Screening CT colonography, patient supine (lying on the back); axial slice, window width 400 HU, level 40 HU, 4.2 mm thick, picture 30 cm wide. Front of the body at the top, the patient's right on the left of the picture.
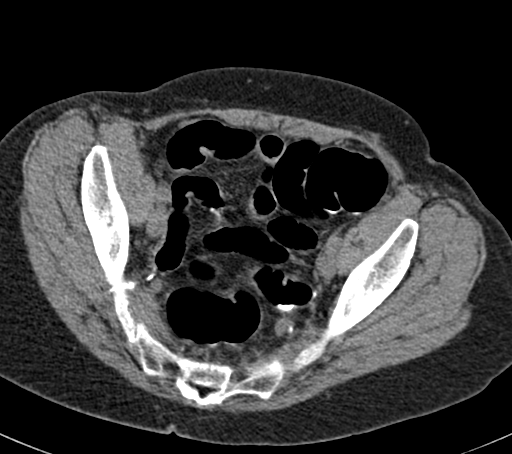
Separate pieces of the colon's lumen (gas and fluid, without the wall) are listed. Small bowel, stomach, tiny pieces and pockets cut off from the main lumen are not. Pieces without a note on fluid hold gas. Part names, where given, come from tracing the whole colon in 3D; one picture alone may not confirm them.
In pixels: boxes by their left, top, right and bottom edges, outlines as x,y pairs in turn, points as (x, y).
Height: about 8 cm below the top of the iliac crests. Colon lumen: 3 pieces.
1. Sigmoid colon near the rectum, on the patient's right: (l=170, t=290, r=258, b=341); 2.7 cm wide.
2. Sigmoid colon, near the midline: outline (266,269,268,270,269,276,276,272,281,274,278,282,279,289,286,288,291,282,296,286,305,288,308,292,307,297,300,301,299,305,295,307,289,309,280,308,278,306,278,301,273,299,264,290,263,284,260,281,261,273); 1.3 cm wide; 15% of it is fluid, contrast-tagged, about 450 HU, up to 5 mm deep, fluid at (l=278, t=302, r=299, b=309).
3. Sigmoid colon, on the patient's left: (l=309, t=149, r=384, b=210); 2.7 cm wide.